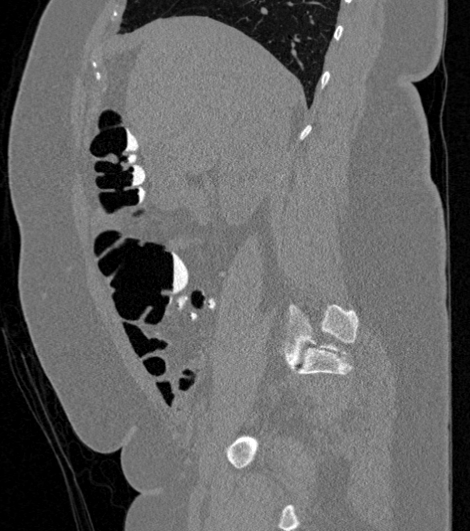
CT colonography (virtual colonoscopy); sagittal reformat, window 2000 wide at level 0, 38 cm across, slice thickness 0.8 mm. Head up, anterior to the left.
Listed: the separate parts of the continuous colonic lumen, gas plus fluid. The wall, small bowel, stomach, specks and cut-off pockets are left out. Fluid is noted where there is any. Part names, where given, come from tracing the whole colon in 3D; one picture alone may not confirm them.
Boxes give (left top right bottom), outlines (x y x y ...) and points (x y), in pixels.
Patient supine (lying on the back): fluid settles along the posterior wall.
The plane lies 6 cm right of the midline. 5 separate pieces of colon lumen.
1. Colon: outline (108 110 119 115 120 121 106 126 109 129 127 127 138 145 134 151 135 160 121 160 120 171 127 171 137 165 145 174 140 184 144 191 143 200 122 205 112 212 107 211 99 196 101 193 114 193 116 189 99 187 96 179 105 173 97 171 95 165 99 161 115 165 119 157 111 151 103 156 95 155 90 149 93 140 102 130 99 127 100 116); 2.1 cm wide; fluid fills about 20%, contrast-tagged, about 930 HU, up to 13 mm deep, fluid at (123 127 138 161) and (130 166 145 202).
2. Colon: outline (111 231 116 232 119 237 97 255 95 253 96 239 101 234); 1.1 cm wide.
3. Colon: outline (127 239 137 240 140 247 146 243 159 245 164 254 174 253 185 266 187 280 182 297 168 299 161 318 155 323 145 321 154 308 151 304 135 319 127 319 119 313 113 298 116 288 111 285 118 268 106 275 98 264); 4.6 cm wide; 10% of it is fluid, tagged bright, near 890 HU, up to 16 mm deep, fluid at (168 253 187 297).
4. Colon: (192 291 203 307); 0.9 cm wide.
5. Colon: (206 296 214 310); 0.5 cm wide; filled with fluid, tagged bright, near 640 HU.